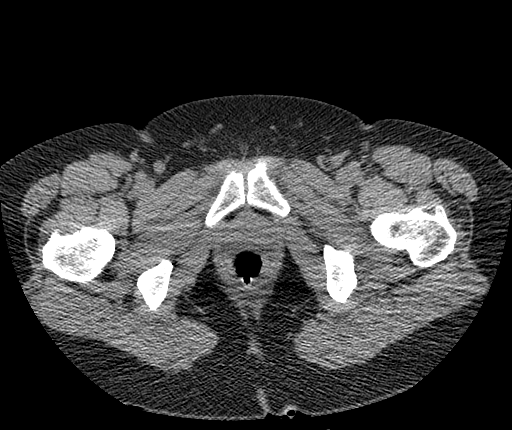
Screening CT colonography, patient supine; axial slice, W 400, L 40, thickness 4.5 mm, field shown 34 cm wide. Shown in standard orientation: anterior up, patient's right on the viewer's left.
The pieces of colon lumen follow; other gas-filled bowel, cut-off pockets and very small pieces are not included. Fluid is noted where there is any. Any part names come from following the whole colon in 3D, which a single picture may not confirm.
In pixels: boxes by their left, top, right and bottom edges, outlines as x,y pairs in turn, points as (x, y).
Height: about 16 cm below the top of the iliac crests. One piece of colon lumen.
1. Rectum, near the midline: (l=237, t=256, r=259, b=274); 1.0 cm wide.